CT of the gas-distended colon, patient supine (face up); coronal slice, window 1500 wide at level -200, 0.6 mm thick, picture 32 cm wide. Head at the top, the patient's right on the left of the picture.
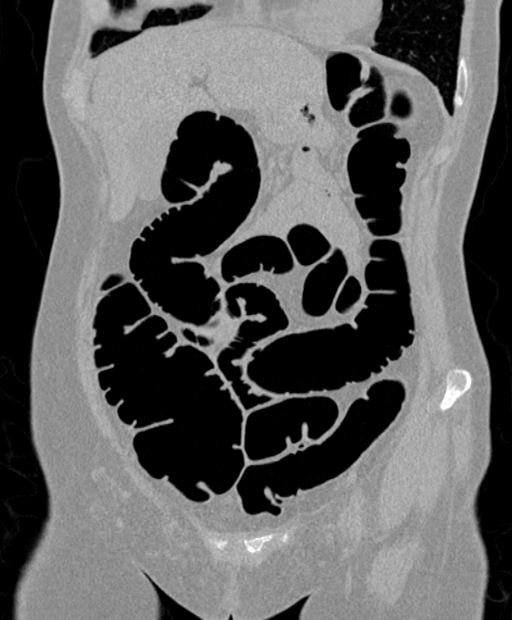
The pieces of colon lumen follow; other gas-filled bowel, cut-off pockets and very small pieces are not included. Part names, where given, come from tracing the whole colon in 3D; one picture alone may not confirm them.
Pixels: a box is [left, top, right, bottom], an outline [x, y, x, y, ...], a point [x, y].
The open lumen of the colon shows in 10 places.
Cecum near the ascending colon, on the patient's right, at outline [127, 283, 149, 312, 123, 324, 122, 333, 159, 316, 166, 328, 154, 337, 169, 332, 175, 337, 161, 352, 164, 358, 178, 347, 202, 352, 213, 366, 203, 376, 217, 375, 219, 390, 227, 389, 240, 410, 239, 444, 230, 446, 240, 450, 242, 467, 220, 493, 201, 479, 196, 482, 205, 500, 190, 499, 168, 474, 154, 477, 140, 463, 137, 434, 174, 419, 140, 427, 136, 418, 126, 423, 118, 411, 123, 398, 110, 404, 111, 387, 100, 385, 99, 373, 115, 364, 96, 364, 95, 351, 102, 346, 94, 342, 97, 307]: 4.2 cm wide, filled with gas. Ascending colon, on the patient's right, at [102, 275, 120, 289]: 0.5 cm wide, gas-filled, no fluid. Transverse colon running into the right colic (hepatic) flexure, on the patient's right, at outline [199, 111, 243, 128, 259, 183, 245, 217, 216, 248, 170, 256, 172, 264, 201, 265, 204, 278, 217, 284, 212, 301, 218, 308, 196, 324, 151, 300, 130, 259, 133, 243, 146, 240, 141, 233, 146, 227, 153, 231, 155, 219, 161, 222, 170, 209, 202, 199, 219, 175, 233, 169, 216, 159, 202, 185, 179, 178, 195, 192, 191, 198, 170, 201, 164, 195, 162, 178, 178, 128]: 3.2 cm wide, filled with gas. Sigmoid colon, on the patient's left, at outline [383, 380, 393, 380, 402, 387, 400, 408, 348, 467, 314, 486, 298, 487, 290, 495, 279, 495, 266, 484, 263, 495, 278, 507, 279, 513, 248, 513, 237, 488, 248, 466, 271, 464, 290, 453, 295, 455, 308, 447, 320, 446, 340, 426, 354, 402, 359, 398, 369, 400, 369, 389]: 2.4 cm wide, no fluid. Sigmoid colon, near the midline, at outline [308, 397, 327, 397, 334, 402, 337, 414, 331, 426, 314, 438, 308, 436, 309, 427, 303, 420, 299, 440, 293, 442, 287, 435, 284, 449, 264, 458, 251, 459, 245, 449, 248, 416, 290, 398]: 2.5 cm wide, gas-filled, no fluid. Transverse colon, on the patient's left, at outline [378, 240, 396, 242, 400, 250, 413, 320, 413, 329, 407, 330, 412, 334, 410, 344, 399, 346, 396, 359, 386, 356, 387, 363, 380, 364, 378, 372, 371, 370, 361, 381, 345, 381, 337, 388, 276, 392, 258, 385, 248, 374, 255, 351, 260, 352, 290, 334, 334, 329, 344, 324, 357, 329, 355, 319, 368, 308, 365, 302, 371, 293, 397, 292, 369, 289, 367, 285, 366, 266, 372, 260, 385, 259, 370, 254, 373, 242]: 3.7 cm wide, no fluid. Splenic flexure, on the patient's left, at [326, 54, 360, 109]: 2.1 cm wide, gas-filled, no fluid. Transverse colon, on the patient's left, at [348, 123, 409, 235]: 3.0 cm wide, gas only. Transverse colon near the splenic flexure, on the patient's left, at outline [372, 70, 378, 74, 380, 79, 379, 84, 383, 96, 382, 116, 374, 121, 365, 122, 362, 125, 355, 126, 350, 121, 349, 115, 353, 105, 356, 104, 359, 99, 362, 99, 375, 89, 375, 86, 365, 84, 370, 78]: 1.6 cm wide, gas only. Descending colon running into the splenic flexure, on the patient's left, at [391, 95, 409, 116]: 1.0 cm wide, no fluid.